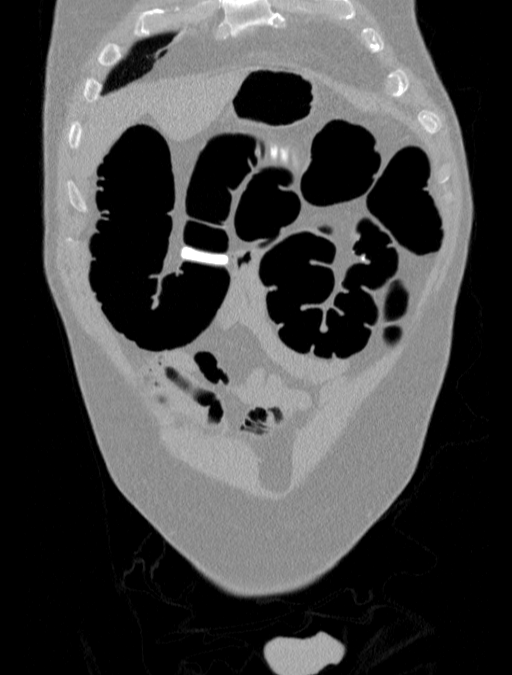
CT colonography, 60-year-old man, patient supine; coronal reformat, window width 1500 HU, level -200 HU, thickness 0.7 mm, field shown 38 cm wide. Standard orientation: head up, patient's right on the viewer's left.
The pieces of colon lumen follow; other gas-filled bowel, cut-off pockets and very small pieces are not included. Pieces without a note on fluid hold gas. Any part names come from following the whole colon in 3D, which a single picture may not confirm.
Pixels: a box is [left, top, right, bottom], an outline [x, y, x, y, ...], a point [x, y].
The open lumen of the colon shows in 8 places.
1. Transverse colon running into the hepatic flexure, on the patient's right: outline [137, 125, 150, 127, 165, 141, 173, 181, 173, 204, 165, 213, 171, 220, 166, 252, 160, 270, 147, 276, 156, 279, 155, 292, 149, 297, 150, 309, 160, 304, 163, 279, 172, 273, 176, 277, 182, 275, 183, 263, 222, 268, 229, 277, 221, 303, 203, 330, 184, 345, 161, 350, 140, 347, 118, 331, 103, 311, 90, 282, 91, 263, 96, 260, 90, 249, 91, 239, 100, 233, 98, 221, 109, 220, 102, 214, 110, 213, 97, 205, 97, 192, 104, 191, 97, 182, 105, 180, 98, 169, 123, 133]; 5.2 cm wide.
2. Transverse colon, on the patient's right: outline [225, 135, 252, 138, 256, 162, 254, 165, 248, 156, 250, 170, 234, 188, 226, 187, 230, 201, 221, 224, 202, 222, 224, 231, 226, 249, 216, 252, 225, 255, 227, 261, 194, 260, 181, 254, 183, 248, 194, 247, 184, 239, 185, 227, 192, 216, 187, 212, 187, 191, 200, 154, 212, 139]; 3.5 cm wide; 10% of it is fluid, contrast-tagged, about 1050 HU, fluid at [181, 248, 227, 263].
3. Sigmoid colon, near the midline: [235, 168, 299, 240]; 3.7 cm wide.
4. Sigmoid colon, on the patient's left: outline [364, 220, 389, 238, 385, 247, 396, 253, 391, 276, 376, 288, 359, 285, 376, 308, 373, 323, 362, 323, 370, 332, 365, 345, 347, 356, 318, 355, 313, 342, 305, 352, 295, 350, 279, 335, 285, 324, 270, 317, 267, 295, 278, 286, 262, 281, 262, 258, 297, 234, 332, 243, 331, 262, 308, 261, 330, 269, 331, 291, 322, 302, 299, 306, 321, 311, 318, 330, 324, 334, 330, 309, 345, 314, 334, 303, 350, 291, 343, 284, 348, 270, 371, 263, 354, 249]; 3.2 cm wide.
5. Transverse colon, on the patient's left: [301, 121, 379, 205]; 4.6 cm wide.
6. Descending colon, on the patient's left: outline [406, 147, 417, 147, 427, 158, 428, 177, 421, 188, 432, 199, 442, 234, 437, 250, 419, 254, 400, 243, 367, 205, 368, 195, 391, 159]; 4.0 cm wide.
7. Sigmoid-descending junction, on the patient's left: [385, 327, 399, 340]; 0.9 cm wide.
8. Sigmoid colon, on the patient's left: [386, 283, 406, 319]; 1.5 cm wide.